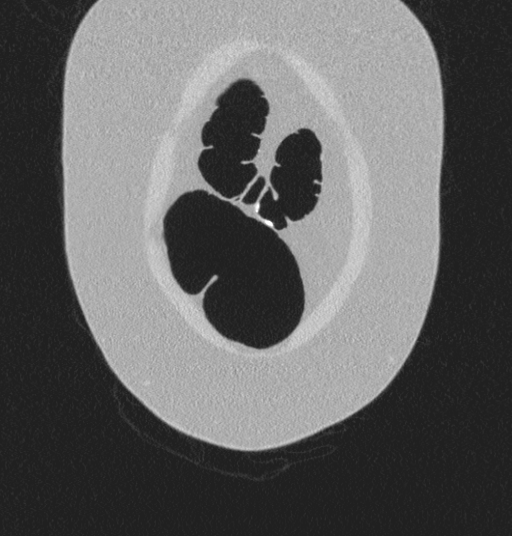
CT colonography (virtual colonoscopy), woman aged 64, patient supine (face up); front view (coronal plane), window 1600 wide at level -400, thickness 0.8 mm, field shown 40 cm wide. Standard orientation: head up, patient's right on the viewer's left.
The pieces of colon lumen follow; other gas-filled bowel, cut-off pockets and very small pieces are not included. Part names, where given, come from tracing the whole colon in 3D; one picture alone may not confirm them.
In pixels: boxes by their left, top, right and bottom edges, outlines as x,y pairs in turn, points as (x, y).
The open lumen of the colon shows in 4 places.
1. Colon, across the midline: (l=164, t=191, r=303, b=347); 6.9 cm wide; gas-filled; some tagged residue lies along the wall.
2. Colon, near the midline: (l=199, t=80, r=268, b=197); 3.6 cm wide; no fluid.
3. Colon, near the midline: outline (260,177,263,178,264,183,258,195,253,202,245,202,243,199,244,197); 0.8 cm wide; no fluid.
4. Colon, on the patient's left: outline (300,130,309,130,320,146,321,178,312,180,319,186,319,192,313,194,316,201,308,213,295,220,285,215,286,225,276,228,273,221,259,213,261,200,269,189,273,200,279,198,271,181,272,170,281,166,276,160,276,152,288,136,298,134); 3.1 cm wide; gas only.